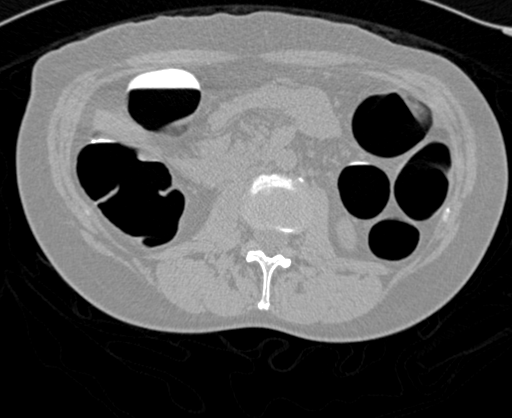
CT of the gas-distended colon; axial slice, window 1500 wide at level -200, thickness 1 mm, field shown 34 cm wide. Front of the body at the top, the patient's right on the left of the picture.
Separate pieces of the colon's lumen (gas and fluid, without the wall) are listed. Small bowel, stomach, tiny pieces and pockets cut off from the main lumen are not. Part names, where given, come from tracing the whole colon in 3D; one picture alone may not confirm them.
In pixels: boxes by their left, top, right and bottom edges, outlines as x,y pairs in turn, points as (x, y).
Patient prone: fluid settles along the front wall.
Height: about 6 cm above the iliac crests. 6 separate pieces of colon lumen.
| Part | Side | Place | Width | Content |
| --- | --- | --- | --- | --- |
| colon | on the patient's right | outline (91,144,119,144,134,150,139,161,163,164,170,184,157,193,166,197,176,190,183,197,176,230,169,240,150,246,143,241,147,235,127,233,103,213,98,205,114,196,120,186,117,184,95,200,86,192,77,163,80,152) | 3.4 cm | gas, with bright residue at its wall |
| colon | on the patient's right | (l=128, t=69, r=199, b=129) | 3.6 cm | about 35% fluid, contrast-tagged, about 800 HU, up to 15 mm deep, fluid at (l=128, t=69, r=199, b=91) |
| colon | on the patient's left | (l=338, t=166, r=389, b=218) | 3.2 cm | gas-filled; some tagged residue lies along the wall |
| colon | on the patient's left | (l=352, t=93, r=427, b=156) | 3.9 cm | no fluid |
| colon | on the patient's left | (l=369, t=220, r=418, b=259) | 2.6 cm | no fluid |
| colon | on the patient's left | (l=395, t=143, r=449, b=219) | 3.4 cm | gas-filled, no fluid |